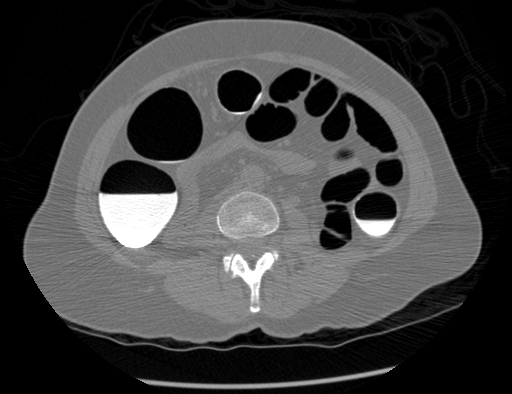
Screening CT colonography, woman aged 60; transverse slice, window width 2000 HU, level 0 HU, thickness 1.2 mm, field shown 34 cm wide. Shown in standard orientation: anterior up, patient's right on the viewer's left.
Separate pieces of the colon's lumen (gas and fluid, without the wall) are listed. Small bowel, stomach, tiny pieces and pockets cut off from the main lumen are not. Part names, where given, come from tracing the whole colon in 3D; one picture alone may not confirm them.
Pixels: a box is [left, top, right, bottom], an outline [x, y, x, y, ...], a point [x, y].
Patient supine: fluid settles along the back wall.
The slice lies about 5 cm above the top of the iliac crests. The open lumen of the colon shows in 4 places.
1. Ascending colon, on the patient's right: [100, 161, 176, 248]; 5.0 cm wide; fluid fills about 65%, tagged (1090 HU), up to 39 mm deep, fluid at [100, 191, 176, 248].
2. Transverse colon, on the patient's right: [128, 88, 201, 162]; 4.6 cm wide; no fluid.
3. Transverse colon, near the midline: [218, 71, 260, 111]; 2.6 cm wide; gas-filled; some tagged residue lies along the wall.
4. Descending colon, on the patient's left: [355, 193, 395, 237]; 2.6 cm wide; fluid fills about 40%, tagged bright, near 1220 HU, up to 14 mm deep, fluid at [355, 217, 395, 237].